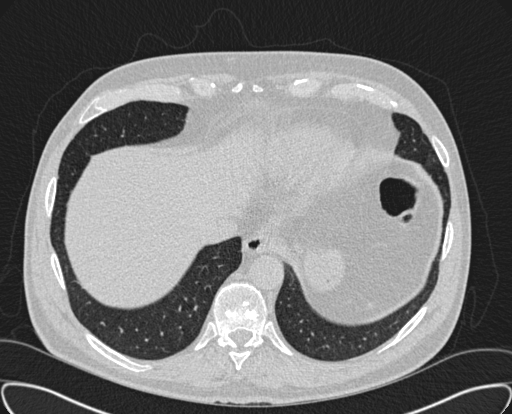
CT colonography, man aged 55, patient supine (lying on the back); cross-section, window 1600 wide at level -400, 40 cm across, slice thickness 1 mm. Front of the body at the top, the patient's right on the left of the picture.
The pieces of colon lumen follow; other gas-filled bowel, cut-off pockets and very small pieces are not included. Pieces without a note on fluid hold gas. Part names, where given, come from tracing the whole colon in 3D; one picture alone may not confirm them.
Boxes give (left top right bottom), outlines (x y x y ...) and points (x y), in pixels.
Height: about 21 cm above the iliac crests. Colon lumen: one piece.
Left colic (splenic) flexure, on the patient's left, at (380 178 414 215): 2.5 cm wide.